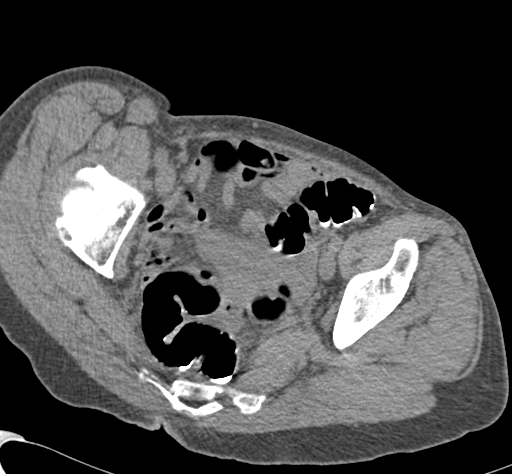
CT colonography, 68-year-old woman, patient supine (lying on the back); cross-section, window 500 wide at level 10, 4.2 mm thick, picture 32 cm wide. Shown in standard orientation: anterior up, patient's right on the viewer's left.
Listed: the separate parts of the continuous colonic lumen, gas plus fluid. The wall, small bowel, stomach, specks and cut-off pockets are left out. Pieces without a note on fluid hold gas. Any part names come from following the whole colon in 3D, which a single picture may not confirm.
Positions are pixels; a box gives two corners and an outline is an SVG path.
Height: about 12 cm below the iliac crests. Colon lumen: 4 pieces.
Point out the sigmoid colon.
Sigmoid colon near the rectum, on the patient's right, outline M167 274L183 275L197 286L210 289L216 302L206 312H191L180 293L173 292L171 300L179 308L180 320L162 336V344L171 346L180 332L193 324L225 336L231 343L233 359L227 381L209 378L203 370L204 351L179 365L174 361L167 363L148 342L143 319L145 291Z, 2.2 cm wide, a little fluid, contrast-tagged, about 1380 HU, up to 6 mm deep, fluid at x1=211 y1=374 x2=230 y2=382; near the midline, x1=255 y1=301 x2=281 y2=314, 0.7 cm wide; near the midline, outline M294 205L301 208L305 213L307 217V227L301 232L303 240L302 247L296 252H291L286 250V238L284 236H277L275 244H273L267 233L266 227L273 231L281 220V214L291 221L293 215L289 209Z, 1.2 cm wide; on the patient's left, outline M338 180H344L347 185L369 193L372 196V201L364 211L355 204H351L349 206L350 216L339 226L323 225L319 212L303 201L304 192L310 190L315 184L321 183L323 197L327 199L330 196L328 183Z, 1.8 cm wide, fluid fills about 5%, contrast-tagged, about 400 HU, up to 6 mm deep, fluid at x1=321 y1=218 x2=345 y2=226.
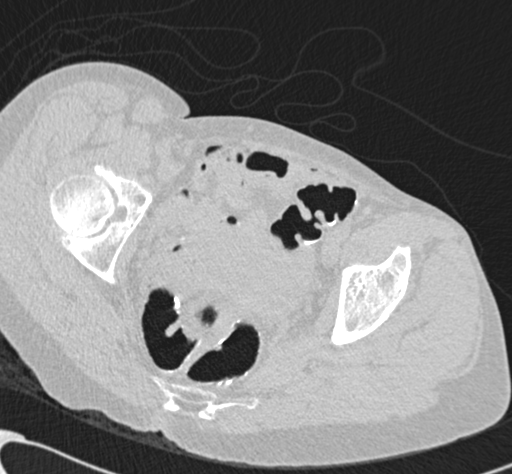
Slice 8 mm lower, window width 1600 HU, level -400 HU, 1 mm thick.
3 separate pieces of colon lumen.
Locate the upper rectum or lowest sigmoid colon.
Near the midline, outline M240 326L251 327L256 332L258 343L251 365L240 374L222 377V381L234 380L226 385L209 386L194 381L188 374L191 367L208 352L221 351L223 343Z, 2.1 cm wide, fluid fills about 5%, near 130 HU, up to 5 mm deep, fluid at x1=194 y1=379 x2=233 y2=386.
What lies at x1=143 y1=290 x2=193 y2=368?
Sigmoid colon, 1.9 cm wide, gas-filled; some tagged residue lies along the wall.
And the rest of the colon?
Sigmoid colon, on the patient's left, outline M321 184L326 186L329 193L334 187L353 190L354 200L350 210L342 219L335 211L332 217L336 222L328 225L325 212L320 208L316 209L313 216L317 221L312 225L320 231L319 236L303 237L297 231L293 235L296 246H285L282 238L272 231V225L283 218L290 206H296L305 222L310 221L313 217L311 210L298 196V192L308 186L315 187Z, 1.5 cm wide, gas-filled; some tagged residue lies along the wall.
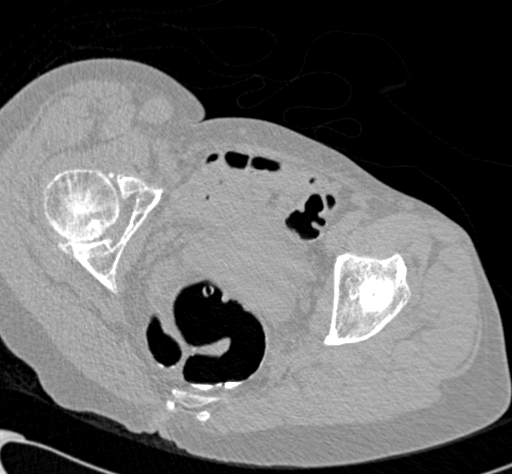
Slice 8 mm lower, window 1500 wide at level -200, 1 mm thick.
The open lumen of the colon shows in 3 places.
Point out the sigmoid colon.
On the patient's right, outline M154 318L157 320L161 331L176 343L180 351L178 359L172 364L165 365L158 361L150 349L147 331Z, 1.6 cm wide; near the midline, outline M312 195H317L320 198L322 208L316 213V215L324 222L323 224H320L316 220H311L310 226L318 232L315 237H304L294 227L289 226L286 221L295 211L303 213L305 211V205Z, 1.1 cm wide.
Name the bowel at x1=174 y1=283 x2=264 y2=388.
Rectum near the sigmoid colon, 2.9 cm wide, 5% of it is fluid, tagged (810 HU), up to 6 mm deep, fluid at x1=191 y1=379 x2=241 y2=388.